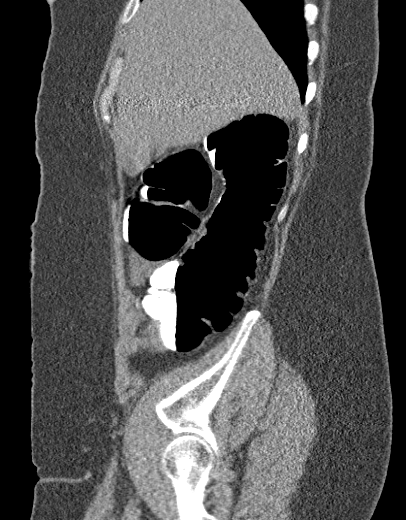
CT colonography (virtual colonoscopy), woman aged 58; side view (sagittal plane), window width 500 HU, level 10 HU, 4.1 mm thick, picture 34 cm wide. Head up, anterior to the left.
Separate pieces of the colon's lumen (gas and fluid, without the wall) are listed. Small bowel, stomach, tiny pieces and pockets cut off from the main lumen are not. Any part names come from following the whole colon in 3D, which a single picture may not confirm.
Boxes give (left top right bottom), outlines (x y x y ...) and points (x y), in pixels.
The fluid lies against the front wall of the bowel, so the patient is prone.
The plane lies 11 cm right of the midline. 3 separate pieces of colon lumen.
Colon at outline (135 200 138 208 146 203 155 208 171 207 187 211 197 219 197 223 192 227 179 219 178 222 188 230 183 232 184 241 170 255 151 259 124 238 125 211): 4.1 cm wide, 5% of it is fluid, contrast-tagged, about 650 HU, up to 7 mm deep, fluid at (123 205 131 241). Colon at (142 151 210 208): 3.6 cm wide, under 5% fluid, tagged bright, near 820 HU, up to 6 mm deep, fluid at (142 187 148 197). Colon at outline (258 115 277 118 287 135 283 156 271 164 285 163 283 184 274 188 281 190 278 198 260 222 262 242 252 248 252 275 243 277 244 290 233 292 241 303 226 309 230 318 222 329 202 314 198 320 208 331 189 348 172 349 143 301 150 292 174 290 153 287 151 276 167 264 186 264 184 256 208 235 228 189 225 168 217 169 209 153 218 146 206 148 205 141): 4.8 cm wide, 15% of it is fluid, tagged bright, near 960 HU, up to 31 mm deep, fluid at (209 149 216 160), (151 264 179 288) and (143 292 180 349).